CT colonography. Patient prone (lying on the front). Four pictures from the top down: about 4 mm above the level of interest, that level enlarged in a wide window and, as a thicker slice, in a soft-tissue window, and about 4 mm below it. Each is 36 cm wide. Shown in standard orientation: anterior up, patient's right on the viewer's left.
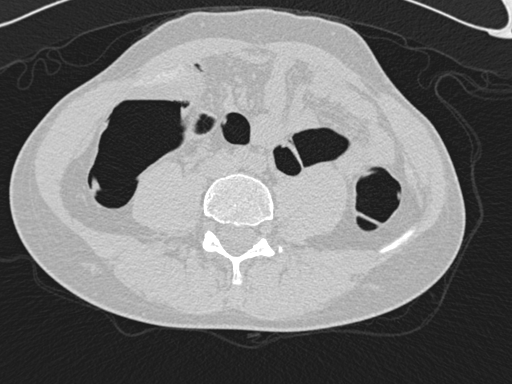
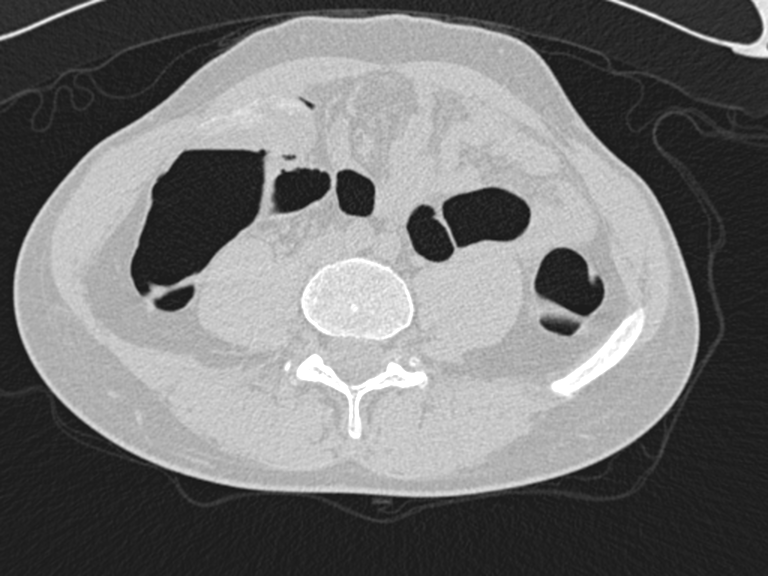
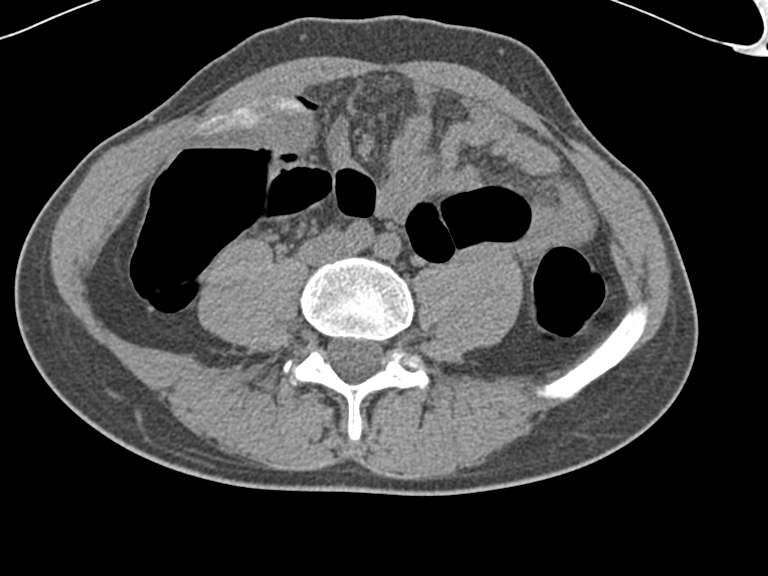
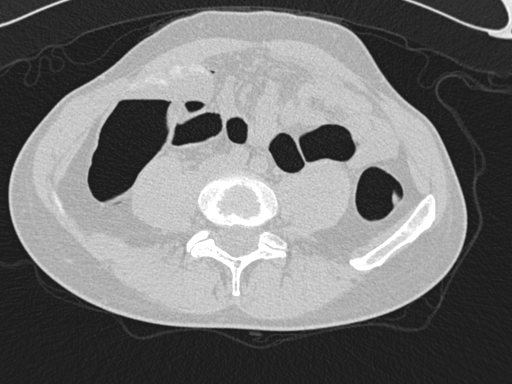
Height: at the top of the iliac crests.
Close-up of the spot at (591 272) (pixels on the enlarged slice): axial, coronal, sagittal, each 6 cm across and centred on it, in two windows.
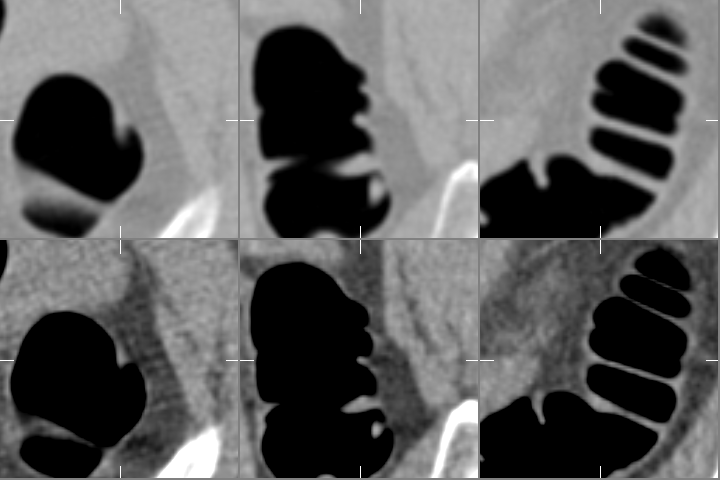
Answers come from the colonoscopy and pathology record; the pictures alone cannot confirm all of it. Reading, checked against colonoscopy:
Likely a fold or residue; no polyp is recorded here or elsewhere in this colon.